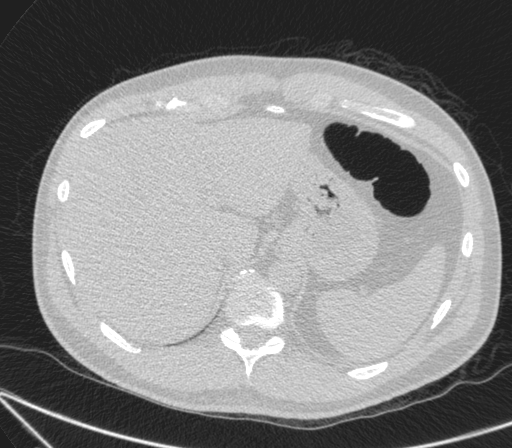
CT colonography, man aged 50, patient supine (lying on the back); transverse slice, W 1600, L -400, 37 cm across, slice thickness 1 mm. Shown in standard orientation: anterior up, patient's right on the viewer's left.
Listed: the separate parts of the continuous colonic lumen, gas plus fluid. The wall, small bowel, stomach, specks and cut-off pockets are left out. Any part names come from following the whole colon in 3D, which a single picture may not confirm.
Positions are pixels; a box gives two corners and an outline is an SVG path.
The slice lies about 21 cm above the top of the iliac crests. One piece of colon lumen.
1. Left colic (splenic) flexure running into the transverse colon, on the patient's left: outline M332 124L355 127V137L362 132L378 134L410 153L428 179L429 195L422 208L413 215L397 214L386 208L374 195L373 183L379 177L357 178L334 156L324 134Z; 3.6 cm wide; gas only.
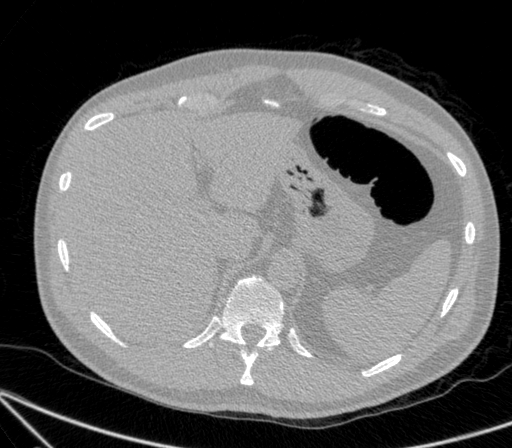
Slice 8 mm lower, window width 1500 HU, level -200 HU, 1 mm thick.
Colon lumen: one piece.
1. Left colic (splenic) flexure running into the transverse colon, on the patient's left: outline M336 116L383 133L417 159L429 179L433 196L425 215L405 224L384 216L371 195L377 176L366 183L355 182L349 174L344 176L338 167H332L327 156L320 155L311 128L325 117Z; 4.0 cm wide; filled with gas.
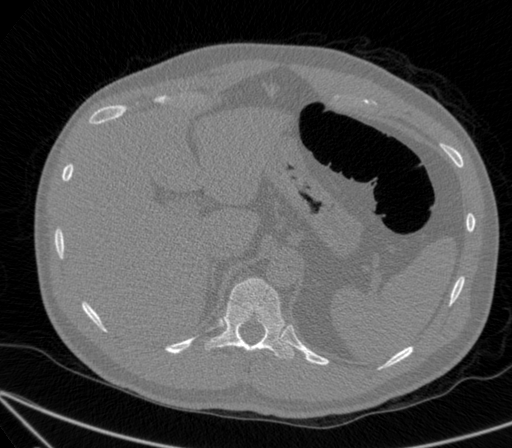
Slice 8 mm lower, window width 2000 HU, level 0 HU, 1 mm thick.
Colon lumen: one piece.
1. Left colic (splenic) flexure running into the transverse colon, on the patient's left: outline M315 103L323 106L322 113L346 116L394 138L417 157L419 162L414 167L424 168L433 193L427 209L429 215L419 228L397 232L388 227L383 221L386 214L376 213V175L367 181L347 177L341 170H333L330 161L320 162L304 144L301 112Z; 4.0 cm wide; filled with gas.